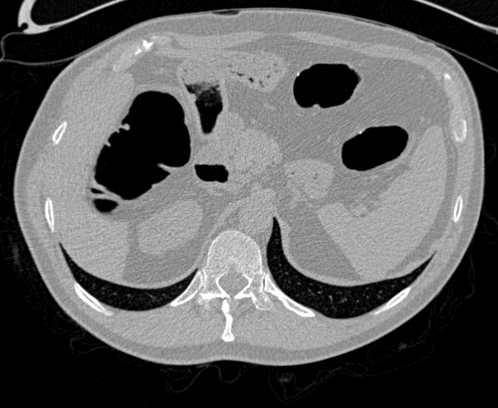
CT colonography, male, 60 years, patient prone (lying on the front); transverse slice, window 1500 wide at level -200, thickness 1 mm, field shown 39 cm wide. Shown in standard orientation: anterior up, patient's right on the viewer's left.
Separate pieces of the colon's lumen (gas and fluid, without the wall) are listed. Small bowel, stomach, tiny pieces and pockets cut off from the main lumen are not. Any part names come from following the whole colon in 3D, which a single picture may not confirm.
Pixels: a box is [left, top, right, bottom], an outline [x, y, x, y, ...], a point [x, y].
Height: about 16 cm above the iliac crests. The open lumen of the colon shows in 4 places.
| Part | Side | Place | Width | Content |
| --- | --- | --- | --- | --- |
| right colic (hepatic) flexure | on the patient's right | [94, 199, 116, 211] | 0.9 cm | no fluid |
| transverse colon running into the right colic (hepatic) flexure | on the patient's right | outline [150, 91, 172, 96, 181, 107, 189, 156, 179, 166, 158, 162, 156, 165, 168, 174, 139, 195, 123, 198, 97, 181, 97, 161, 104, 146, 111, 146, 112, 134, 130, 129, 123, 120, 136, 97] | 4.4 cm | gas-filled, no fluid |
| transverse colon near the splenic flexure | on the patient's left | [294, 64, 357, 107] | 3.2 cm | gas-filled, no fluid |
| descending colon near the splenic flexure | on the patient's left | [342, 126, 407, 170] | 2.9 cm | gas-filled, no fluid |